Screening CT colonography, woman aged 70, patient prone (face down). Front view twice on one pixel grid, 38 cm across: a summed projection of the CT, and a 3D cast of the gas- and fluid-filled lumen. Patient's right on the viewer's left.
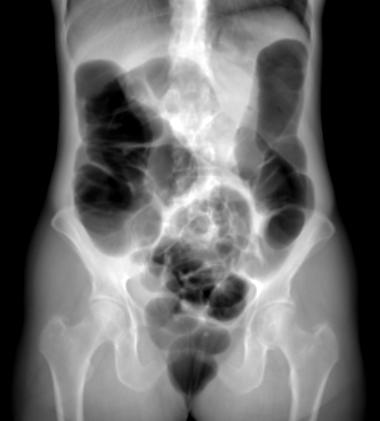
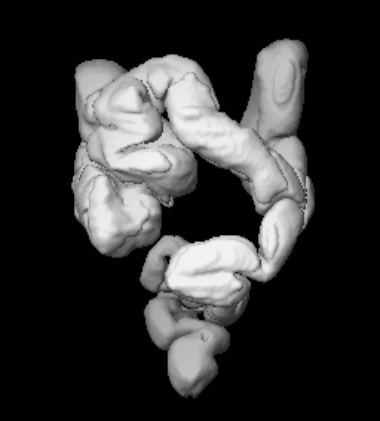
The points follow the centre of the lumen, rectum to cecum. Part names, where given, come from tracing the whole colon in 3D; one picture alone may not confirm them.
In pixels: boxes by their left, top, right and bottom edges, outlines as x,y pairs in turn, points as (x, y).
Rectum: (182, 388), (197, 354), (194, 334), (176, 334).
Rectosigmoid region: (176, 334), (163, 311), (179, 314).
Sigmoid colon: (179, 314), (192, 291), (191, 271), (156, 282), (160, 252), (194, 259), (207, 277), (192, 299), (216, 310), (227, 311), (239, 283), (226, 307), (232, 288), (225, 288), (188, 289), (185, 261), (223, 253), (253, 266), (274, 244), (287, 216).
Sigmoid-descending junction: (287, 216), (281, 230), (298, 209), (299, 195).
Descending colon: (299, 195), (274, 185), (250, 161), (262, 124), (275, 87), (281, 70).
Left colic (splenic) flexure: (281, 70), (286, 55), (283, 89).
Transverse colon: (283, 89), (281, 124), (282, 158), (274, 188), (269, 200), (259, 167), (234, 140), (211, 125), (184, 106), (174, 81), (139, 86), (118, 106), (120, 137), (128, 165), (167, 169), (180, 181), (164, 153), (130, 133), (99, 113).
Right colic (hepatic) flexure: (99, 113), (96, 82), (107, 100).
Ascending colon: (107, 100), (119, 137), (106, 170), (104, 178).
Upper cecum or lowest ascending colon: (104, 178), (112, 198).
Cecum: (112, 198), (119, 215), (125, 223).
The colon measures 228 cm along its middle. It holds 2,550 mL of gas and 180 mL of fluid. The largest share of the fluid, 100 mL, is in the transverse colon. Widest in the upper cecum or lowest ascending colon, 4.7 cm. The splenic flexure is 15 cm and the hepatic flexure 12 cm above the top of the iliac crests.